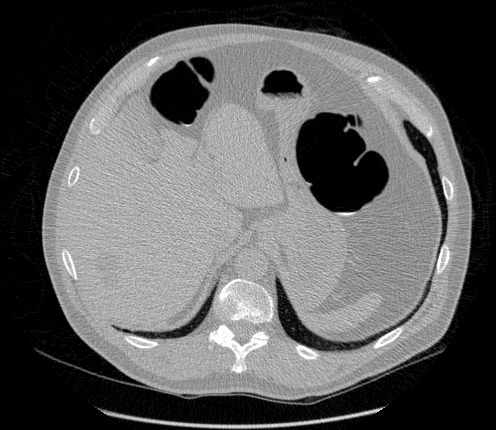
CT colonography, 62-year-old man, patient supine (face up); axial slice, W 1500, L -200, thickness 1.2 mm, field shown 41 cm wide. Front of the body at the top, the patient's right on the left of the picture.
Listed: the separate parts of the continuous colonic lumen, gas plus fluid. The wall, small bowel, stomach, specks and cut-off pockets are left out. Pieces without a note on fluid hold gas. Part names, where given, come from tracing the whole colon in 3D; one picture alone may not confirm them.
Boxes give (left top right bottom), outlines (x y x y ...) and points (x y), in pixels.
The slice lies about 19 cm above the top of the iliac crests. 3 separate pieces of colon lumen.
Hepatic flexure, on the patient's right, at outline (181 61 207 90 207 97 201 106 194 110 195 116 188 123 170 120 158 111 150 98 157 80): 3.9 cm wide. Hepatic flexure, on the patient's right, at outline (198 57 206 59 211 64 213 72 210 81 207 80 201 73 199 73 191 62 192 58): 1.2 cm wide. Left colic (splenic) flexure running into the transverse colon, on the patient's left, at (296 113 387 211): 4.7 cm wide, gas-filled; some tagged residue lies along the wall.